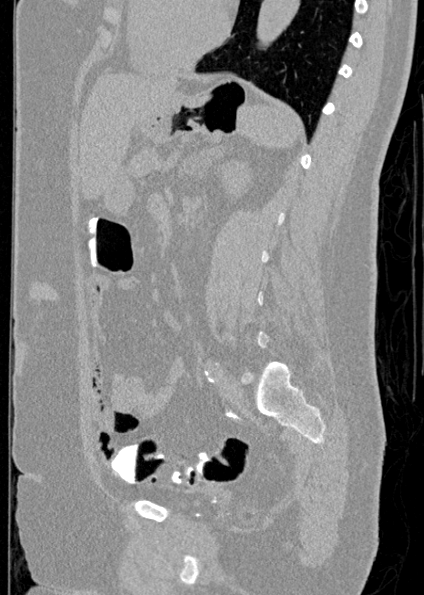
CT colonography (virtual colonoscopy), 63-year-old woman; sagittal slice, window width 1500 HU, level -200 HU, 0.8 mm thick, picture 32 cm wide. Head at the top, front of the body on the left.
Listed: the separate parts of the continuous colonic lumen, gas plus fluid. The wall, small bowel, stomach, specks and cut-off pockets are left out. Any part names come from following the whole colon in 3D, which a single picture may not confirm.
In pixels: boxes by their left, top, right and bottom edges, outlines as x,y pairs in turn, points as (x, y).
Patient prone: fluid settles along the anterior wall.
The plane lies 3 cm left of the midline. The open lumen of the colon shows in 3 places.
1. Transverse colon: (l=87, t=218, r=132, b=270); 3.0 cm wide; fluid fills about 20%, tagged (760 HU), fluid at (l=87, t=218, r=101, b=266).
2. Sigmoid colon: outline (145,441,151,441,155,448,150,452,144,452,141,455,143,460,145,462,161,461,150,474,142,479,134,481,125,480,113,469,111,466,112,461,123,448,141,445); 2.2 cm wide; about 60% fluid, contrast-tagged, about 1050 HU, up to 22 mm deep, fluid at (l=111, t=445, r=140, b=481).
3. Sigmoid colon: outline (230,438,241,441,247,447,244,449,241,471,238,472,233,479,207,479,204,476,204,468,206,464,213,461,212,459,224,466,228,467,230,465,228,460,222,454,226,446,226,441); 1.5 cm wide; gas-filled; some tagged residue lies along the wall.